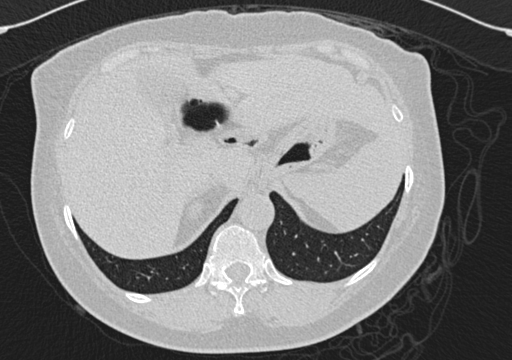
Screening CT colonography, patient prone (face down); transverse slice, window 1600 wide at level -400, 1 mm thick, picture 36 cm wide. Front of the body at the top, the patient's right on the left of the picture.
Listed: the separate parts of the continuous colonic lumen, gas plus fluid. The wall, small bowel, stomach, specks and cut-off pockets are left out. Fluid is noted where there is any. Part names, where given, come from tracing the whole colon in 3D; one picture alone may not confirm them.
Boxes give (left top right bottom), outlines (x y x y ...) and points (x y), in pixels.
Level: about 17 cm above the top of the iliac crests. One piece of colon lumen.
1. Transverse colon, near the midline: (184 99 223 129); 1.7 cm wide.